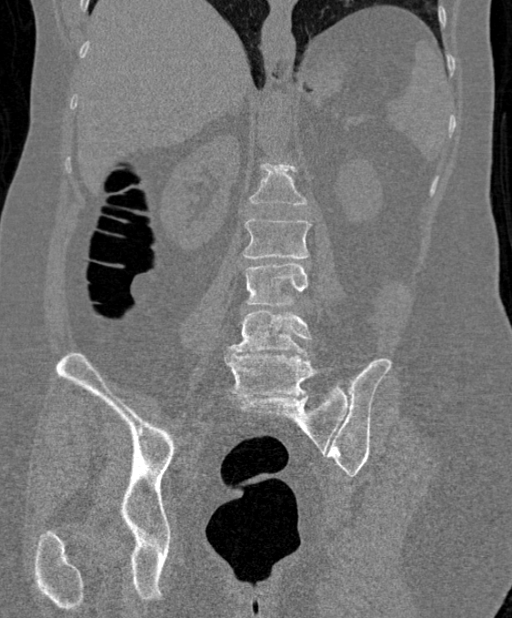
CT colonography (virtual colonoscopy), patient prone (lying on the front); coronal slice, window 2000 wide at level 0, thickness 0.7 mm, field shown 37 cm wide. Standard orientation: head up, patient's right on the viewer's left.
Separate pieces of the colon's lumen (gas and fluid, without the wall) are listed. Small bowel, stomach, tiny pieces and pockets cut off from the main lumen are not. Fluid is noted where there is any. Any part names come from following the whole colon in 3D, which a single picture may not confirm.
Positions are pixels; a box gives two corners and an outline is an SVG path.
The open lumen of the colon shows in 5 places.
1. Colon, on the patient's right: x1=87 y1=207 x2=152 y2=316; 2.7 cm wide.
2. Colon, on the patient's right: x1=105 y1=171 x2=138 y2=191; 1.3 cm wide.
3. Colon, on the patient's right: outline M132 189L138 190L142 193V198L146 207L145 209L130 208L129 206L112 204L107 201L110 196L125 195L126 192Z; 1.3 cm wide.
4. Rectum, near the midline: x1=206 y1=479 x2=299 y2=583; 5.3 cm wide.
5. Colon, near the midline: x1=221 y1=437 x2=287 y2=485; 2.6 cm wide.